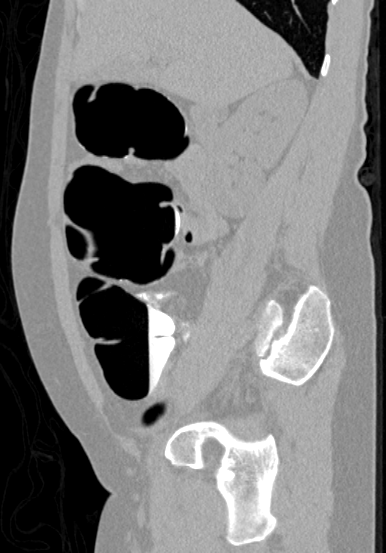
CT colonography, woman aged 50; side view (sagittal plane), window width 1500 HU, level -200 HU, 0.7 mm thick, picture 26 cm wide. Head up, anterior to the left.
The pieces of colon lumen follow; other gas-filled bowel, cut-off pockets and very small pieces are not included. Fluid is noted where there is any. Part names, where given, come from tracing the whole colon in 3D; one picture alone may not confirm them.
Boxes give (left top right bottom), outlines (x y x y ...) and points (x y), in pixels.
Patient supine: fluid settles along the posterior wall.
The plane lies 5 cm right of the midline. 5 separate pieces of colon lumen.
1. Cecum near the ascending colon: (64 166 173 283); 4.9 cm wide; gas, with bright residue at its wall.
2. Cecum: (66 226 86 258); 1.2 cm wide.
3. Hepatic flexure: (73 83 188 159); 4.2 cm wide.
4. Transverse colon: outline (85 278 103 282 94 293 116 285 171 319 174 329 170 336 174 344 149 394 140 398 121 397 105 378 95 345 116 345 122 340 94 338 84 326 79 307 84 299 77 299 77 291); 3.8 cm wide; about 20% fluid, tagged bright, near 1140 HU, up to 20 mm deep, fluid at (146 305 174 394).
5. Sigmoid colon: (144 405 162 423); 0.8 cm wide.